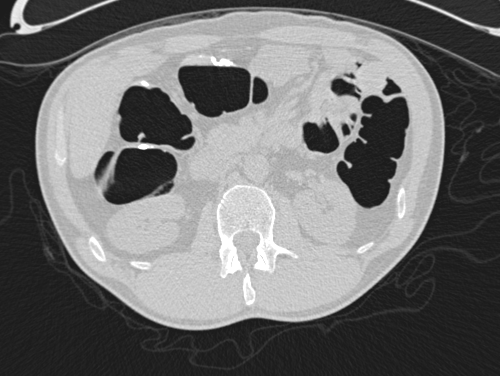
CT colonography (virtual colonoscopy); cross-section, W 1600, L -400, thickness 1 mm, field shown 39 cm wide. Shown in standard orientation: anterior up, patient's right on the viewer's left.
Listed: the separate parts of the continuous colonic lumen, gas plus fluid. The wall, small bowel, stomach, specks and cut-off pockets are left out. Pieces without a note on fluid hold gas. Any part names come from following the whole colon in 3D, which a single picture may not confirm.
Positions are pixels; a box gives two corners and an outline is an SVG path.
Patient prone: fluid settles along the front wall.
Level: about 9 cm above the top of the iliac crests. Colon lumen: 6 pieces.
1. Ascending colon near the hepatic flexure, on the patient's right: x1=95 y1=152 x2=112 y2=177; 0.6 cm wide.
2. Ascending colon near the hepatic flexure, on the patient's right: x1=105 y1=149 x2=176 y2=203; 3.6 cm wide; gas-filled; some tagged residue lies along the wall.
3. Transverse colon near the hepatic flexure, on the patient's right: x1=119 y1=87 x2=194 y2=149; 3.4 cm wide; gas, with bright residue at its wall.
4. Transverse colon, on the patient's right: x1=179 y1=55 x2=249 y2=116; 4.1 cm wide; about 15% fluid, near 170 HU, up to 10 mm deep, fluid at x1=181 y1=55 x2=235 y2=67.
5. Transverse colon, near the midline: x1=253 y1=78 x2=267 y2=102; 1.1 cm wide.
6. Descending colon, on the patient's left: outline M370 96L384 103L403 98L408 122L400 155L389 157L395 162V168L386 180L388 192L379 204L369 207L355 199L337 166L342 161L350 169L353 164L345 158L346 148L357 139L367 143L359 131L364 126L362 117L372 116L362 109L363 101Z; 3.1 cm wide.